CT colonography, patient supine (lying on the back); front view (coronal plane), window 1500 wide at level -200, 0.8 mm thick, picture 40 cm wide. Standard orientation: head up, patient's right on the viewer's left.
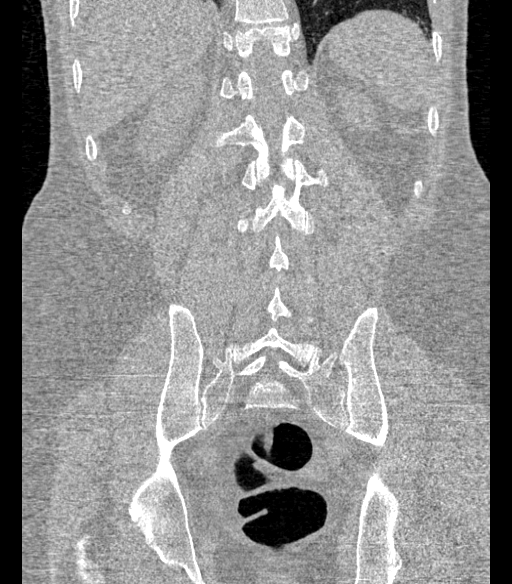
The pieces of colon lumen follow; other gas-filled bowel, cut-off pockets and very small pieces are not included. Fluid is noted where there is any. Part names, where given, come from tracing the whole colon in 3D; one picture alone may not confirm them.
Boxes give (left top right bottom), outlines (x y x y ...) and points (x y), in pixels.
The open lumen of the colon shows in 4 places.
Colonic loop, near the midline, at outline (243 458 252 461 249 464 250 466 256 473 262 474 261 476 264 478 264 483 254 488 247 488 252 487 240 485 242 483 238 481 240 475 237 474 238 470 236 465 243 463 239 461 246 460): 1.4 cm wide. Rectum, near the midline, at (238 488 325 546): 3.8 cm wide. Colonic loop, near the midline, at (252 443 265 458): 0.6 cm wide. Colonic loop, near the midline, at (269 423 311 469): 3.0 cm wide.